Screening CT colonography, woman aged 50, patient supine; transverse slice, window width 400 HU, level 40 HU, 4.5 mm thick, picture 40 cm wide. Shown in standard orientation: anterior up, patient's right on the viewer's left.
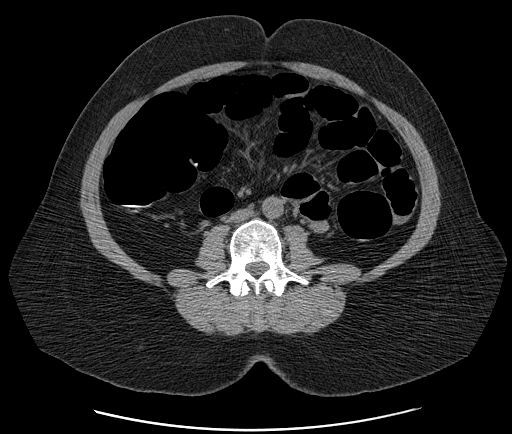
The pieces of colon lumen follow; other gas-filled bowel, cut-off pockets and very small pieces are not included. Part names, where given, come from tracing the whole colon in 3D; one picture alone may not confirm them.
In pixels: boxes by their left, top, right and bottom edges, outlines as x,y pairs in turn, points as (x, y).
Level: about 5 cm above the top of the iliac crests. The open lumen of the colon shows in 2 places.
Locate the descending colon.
On the patient's left, (l=339, t=192, r=389, b=237), 3.5 cm wide, gas-filled, no fluid.
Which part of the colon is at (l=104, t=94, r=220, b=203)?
Cecum near the ascending colon, 5.4 cm wide, gas-filled; some tagged residue lies along the wall.